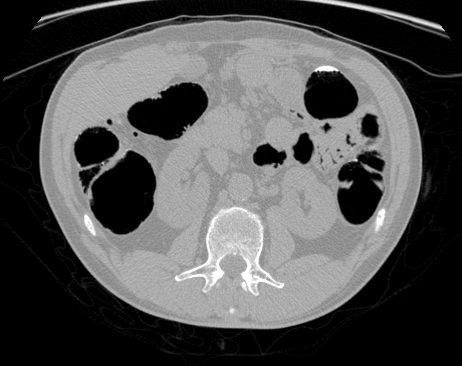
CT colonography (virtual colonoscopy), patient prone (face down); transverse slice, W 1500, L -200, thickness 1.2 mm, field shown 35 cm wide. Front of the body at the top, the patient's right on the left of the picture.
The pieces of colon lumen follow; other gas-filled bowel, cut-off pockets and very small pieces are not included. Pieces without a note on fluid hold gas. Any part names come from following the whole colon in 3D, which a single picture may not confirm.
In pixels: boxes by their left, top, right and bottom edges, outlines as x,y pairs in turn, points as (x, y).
Height: about 9 cm above the iliac crests. 6 separate pieces of colon lumen.
Loop of colon, on the patient's right, at (l=75, t=128, r=117, b=165): 2.5 cm wide. Loop of colon, on the patient's right, at (l=80, t=166, r=98, b=185): 0.8 cm wide. Loop of colon, on the patient's right, at (l=91, t=151, r=155, b=233): 4.5 cm wide. Loop of colon, on the patient's right, at outline (183,83,199,86,207,101,200,115,191,124,182,126,184,130,179,136,166,139,142,131,130,122,128,112,136,103,147,99,160,99,161,92): 3.0 cm wide. Loop of colon, on the patient's left, at (l=304, t=66, r=357, b=118): 3.2 cm wide, about 5% fluid, tagged (1010 HU), up to 6 mm deep, fluid at (l=315, t=66, r=336, b=73). Loop of colon, on the patient's left, at outline (366,152,383,162,379,170,359,161,364,170,381,177,380,179,370,178,381,195,371,215,362,222,353,223,343,214,338,193,340,189,348,190,354,181,347,178,340,180,339,172,344,165,349,166,349,163,358,162,358,157,365,155): 2.6 cm wide.